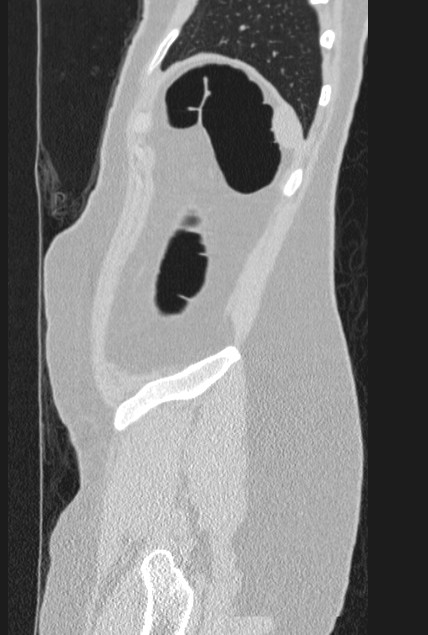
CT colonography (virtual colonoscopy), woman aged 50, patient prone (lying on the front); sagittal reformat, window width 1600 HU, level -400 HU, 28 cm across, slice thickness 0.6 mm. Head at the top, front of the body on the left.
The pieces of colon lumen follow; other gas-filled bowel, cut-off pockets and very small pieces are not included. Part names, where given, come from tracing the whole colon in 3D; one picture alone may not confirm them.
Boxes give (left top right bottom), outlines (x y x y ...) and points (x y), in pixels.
The plane lies 12 cm left of the midline. Colon lumen: 2 pieces.
| Part | Place | Width | Content |
| --- | --- | --- | --- |
| transverse colon | (157 231 206 312) | 2.8 cm | gas only |
| descending colon running into the left colic (splenic) flexure | outline (210 64 240 70 257 86 261 103 270 106 272 112 269 130 272 142 277 144 279 162 269 183 249 193 228 183 203 125 203 106 211 95 207 75 202 76 200 103 186 107 188 111 197 111 194 124 178 127 170 122 168 89 190 70) | 4.0 cm | gas only |